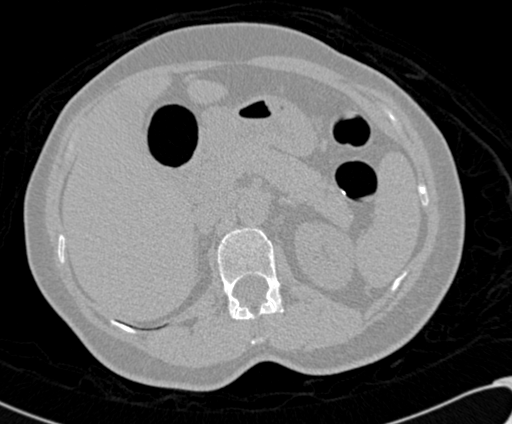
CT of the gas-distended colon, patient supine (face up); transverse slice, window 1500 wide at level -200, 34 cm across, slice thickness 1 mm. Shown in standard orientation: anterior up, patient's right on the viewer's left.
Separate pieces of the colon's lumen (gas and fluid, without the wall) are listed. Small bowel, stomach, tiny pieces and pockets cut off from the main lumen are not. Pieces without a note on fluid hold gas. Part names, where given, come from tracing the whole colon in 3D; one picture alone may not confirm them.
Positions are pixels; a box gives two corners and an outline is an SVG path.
The slice lies about 9 cm above the top of the iliac crests. The open lumen of the colon shows in 3 places.
1. Hepatic flexure, on the patient's right: x1=148 y1=105 x2=197 y2=166; 3.2 cm wide.
2. Transverse colon near the left colic (splenic) flexure, on the patient's left: x1=334 y1=117 x2=369 y2=145; 1.7 cm wide.
3. Descending colon near the left colic (splenic) flexure, on the patient's left: x1=336 y1=162 x2=376 y2=198; 2.2 cm wide.
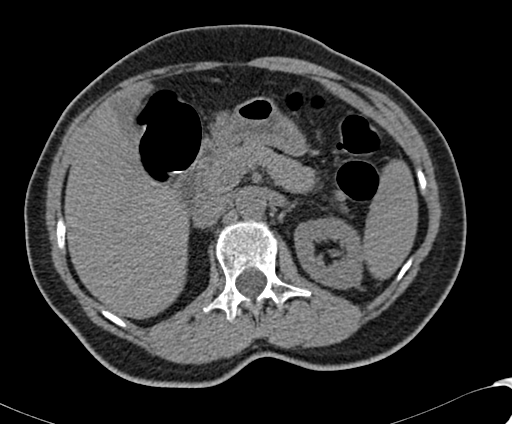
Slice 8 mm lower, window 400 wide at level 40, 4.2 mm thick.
3 separate pieces of colon lumen.
1. Hepatic flexure, on the patient's right: x1=141 y1=93 x2=200 y2=176; 3.6 cm wide.
2. Descending colon near the left colic (splenic) flexure, on the patient's left: x1=338 y1=162 x2=376 y2=196; 2.2 cm wide.
3. Transverse colon near the left colic (splenic) flexure, on the patient's left: x1=344 y1=117 x2=375 y2=151; 1.5 cm wide.
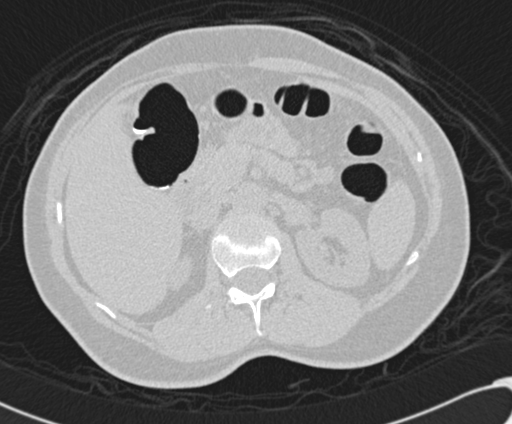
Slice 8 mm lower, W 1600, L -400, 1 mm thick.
5 separate pieces of colon lumen.
1. Hepatic flexure, on the patient's right: x1=133 y1=84 x2=197 y2=188; 3.2 cm wide; gas, with bright residue at its wall.
2. Transverse colon, near the midline: x1=216 y1=90 x2=245 y2=116; 1.7 cm wide.
3. Transverse colon, on the patient's left: x1=275 y1=85 x2=328 y2=116; 1.3 cm wide.
4. Descending colon near the left colic (splenic) flexure, on the patient's left: x1=342 y1=164 x2=385 y2=201; 2.2 cm wide.
5. Transverse colon near the left colic (splenic) flexure, on the patient's left: x1=348 y1=126 x2=381 y2=154; 1.5 cm wide.